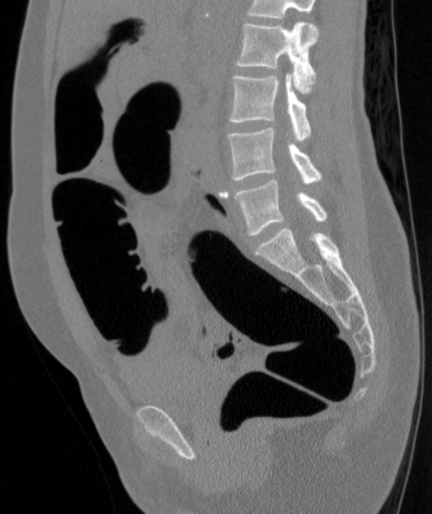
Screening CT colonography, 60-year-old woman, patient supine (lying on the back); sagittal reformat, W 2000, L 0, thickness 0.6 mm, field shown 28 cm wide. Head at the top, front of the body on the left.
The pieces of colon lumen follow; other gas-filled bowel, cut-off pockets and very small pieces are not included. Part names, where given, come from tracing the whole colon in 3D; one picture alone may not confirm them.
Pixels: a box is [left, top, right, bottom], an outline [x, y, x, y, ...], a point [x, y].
The plane lies 2 cm left of the midline. 4 separate pieces of colon lumen.
Transverse colon at outline [74, 178, 109, 187, 122, 198, 112, 200, 125, 215, 116, 222, 118, 226, 129, 223, 134, 233, 136, 244, 127, 254, 138, 257, 134, 267, 145, 273, 140, 290, 150, 288, 153, 293, 156, 289, 164, 299, 164, 316, 153, 321, 144, 346, 135, 353, 122, 352, 120, 338, 106, 338, 99, 330, 65, 258, 58, 229, 63, 221, 55, 219, 53, 193, 60, 183]: 4.1 cm wide, gas-filled, no fluid. Sigmoid colon at [114, 84, 179, 192]: 3.5 cm wide, gas-filled, no fluid. Sigmoid colon near the rectum at outline [208, 231, 227, 238, 247, 261, 283, 284, 279, 287, 282, 292, 291, 289, 330, 319, 338, 331, 334, 336, 345, 343, 354, 364, 346, 396, 337, 401, 328, 398, 267, 368, 269, 354, 292, 351, 301, 341, 267, 345, 253, 340, 222, 315, 193, 272, 197, 250, 191, 247, 192, 242]: 3.9 cm wide, gas only. Rectum at outline [255, 372, 320, 400, 324, 408, 300, 416, 257, 414, 243, 418, 235, 428, 224, 428, 221, 423, 222, 408, 230, 390, 239, 379]: 2.7 cm wide, gas only.